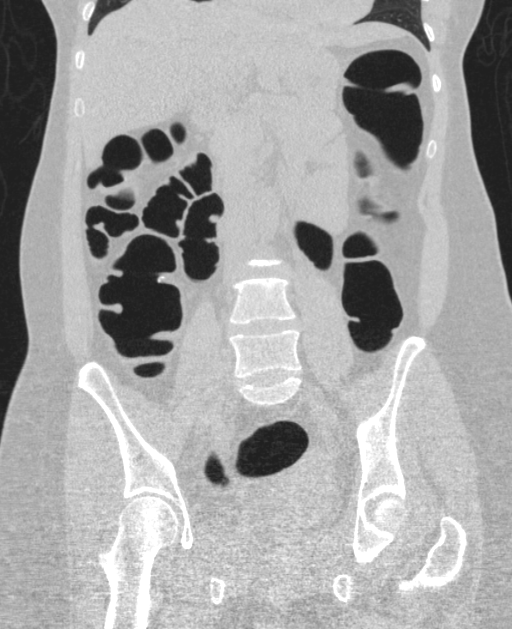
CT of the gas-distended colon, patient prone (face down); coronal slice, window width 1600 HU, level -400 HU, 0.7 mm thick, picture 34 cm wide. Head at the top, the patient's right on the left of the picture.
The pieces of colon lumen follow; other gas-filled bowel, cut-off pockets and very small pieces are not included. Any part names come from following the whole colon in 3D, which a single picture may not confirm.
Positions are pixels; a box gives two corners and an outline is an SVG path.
10 separate pieces of colon lumen.
Transverse colon running into the right colic (hepatic) flexure, on the patient's right, at outline M120 135L134 140L137 144L140 153L138 163L131 168L118 169L117 173L122 180L115 184L106 186L99 180L91 187L88 184L90 175L104 166L103 155L105 147L111 140Z: 2.1 cm wide, gas-filled, no fluid. Ascending colon near the cecum, on the patient's right, at x1=100 y1=235 x2=180 y2=356: 3.4 cm wide, gas-filled, no fluid. Transverse colon near the right colic (hepatic) flexure, on the patient's right, at x1=107 y1=196 x2=132 y2=209: 0.7 cm wide, gas only. Cecum near the ascending colon, on the patient's right, at x1=135 y1=363 x2=162 y2=375: 0.8 cm wide, gas-filled, no fluid. Transverse colon, on the patient's right, at x1=143 y1=129 x2=171 y2=160: 1.6 cm wide, gas only. Transverse colon, on the patient's right, at x1=172 y1=125 x2=183 y2=140: 0.7 cm wide, no fluid. Rectosigmoid region, near the midline, at x1=237 y1=422 x2=307 y2=476: 2.9 cm wide, gas-filled, no fluid. Descending colon, on the patient's left, at x1=342 y1=261 x2=401 y2=350: 3.4 cm wide, filled with gas. Descending colon, on the patient's left, at x1=343 y1=235 x2=375 y2=257: 1.4 cm wide, gas only. Descending colon running into the splenic flexure, on the patient's left, at x1=344 y1=50 x2=421 y2=166: 3.3 cm wide, gas-filled, no fluid.